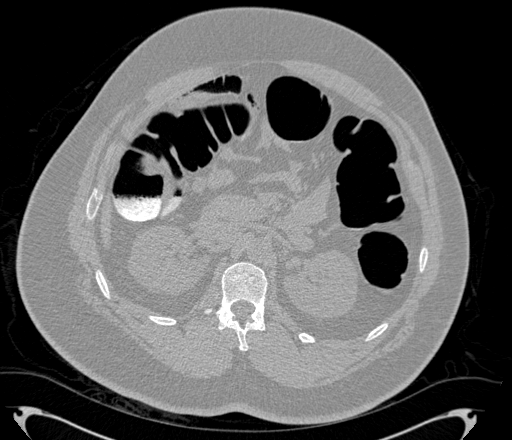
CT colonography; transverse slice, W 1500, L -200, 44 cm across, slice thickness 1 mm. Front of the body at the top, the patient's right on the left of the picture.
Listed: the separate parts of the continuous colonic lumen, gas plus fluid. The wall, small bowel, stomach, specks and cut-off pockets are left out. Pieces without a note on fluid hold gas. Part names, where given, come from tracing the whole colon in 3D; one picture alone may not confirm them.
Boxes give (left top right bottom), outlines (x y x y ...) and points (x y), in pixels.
Patient supine (face up): fluid settles along the posterior wall.
The slice lies about 11 cm above the iliac crests. 8 separate pieces of colon lumen.
| Part | Side | Place | Width | Content |
| --- | --- | --- | --- | --- |
| hepatic flexure | on the patient's right | (112 150 162 221) | 4.0 cm | 45% of it is fluid, tagged bright, near 510 HU, up to 25 mm deep, fluid at (112 193 161 221) |
| hepatic flexure | on the patient's right | outline (196 109 217 146 214 150 207 145 211 157 203 166 198 164 196 169 188 169 182 164 176 147 171 143 168 150 181 173 178 176 173 173 169 161 162 153 157 157 152 151 132 145 141 135 154 140 159 138 159 134 150 131 148 126 160 113 178 118 185 111) | 3.2 cm | gas |
| ascending colon near the hepatic flexure | on the patient's right | (173 190 180 210) | 0.6 cm | fluid fills about 80%, contrast-tagged, about 250 HU, up to 14 mm deep, fluid at (173 195 180 210) |
| transverse colon near the hepatic flexure | near the midline | outline (219 106 222 110 226 125 230 132 230 137 225 142 219 139 213 126 206 117 204 112 204 110 208 107) | 1.4 cm | gas |
| transverse colon | near the midline | (225 104 248 134) | 1.6 cm | gas |
| transverse colon | on the patient's left | (267 77 329 139) | 4.8 cm | gas |
| transverse colon | on the patient's left | (334 116 403 227) | 4.5 cm | gas |
| descending colon | on the patient's left | (358 232 407 287) | 4.1 cm | gas |
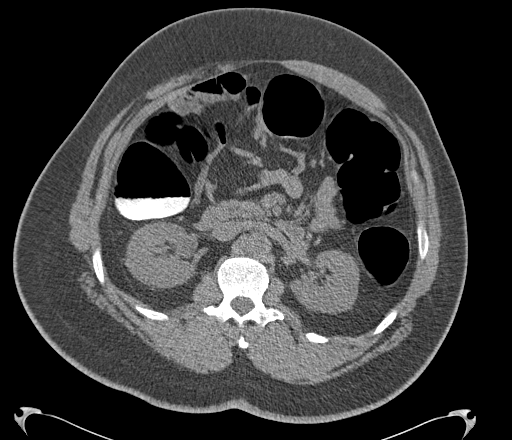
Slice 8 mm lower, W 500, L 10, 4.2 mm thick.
The open lumen of the colon shows in 6 places.
| Part | Side | Place | Width | Content |
| --- | --- | --- | --- | --- |
| ascending colon near the hepatic flexure | on the patient's right | (117 143 189 220) | 5.0 cm | fluid fills about 35%, tagged bright, near 390 HU, up to 23 mm deep, fluid at (117 194 189 220) |
| ascending colon near the hepatic flexure | on the patient's right | (150 119 173 138) | 1.5 cm | gas |
| hepatic flexure | on the patient's right | outline (191 129 196 131 201 136 204 142 204 151 202 155 197 158 189 145 185 134 186 131) | 1.3 cm | gas |
| transverse colon | on the patient's left | (263 76 321 135) | 4.2 cm | gas |
| transverse colon | on the patient's left | (327 110 398 221) | 3.7 cm | gas |
| descending colon | on the patient's left | (359 228 407 281) | 3.9 cm | gas |
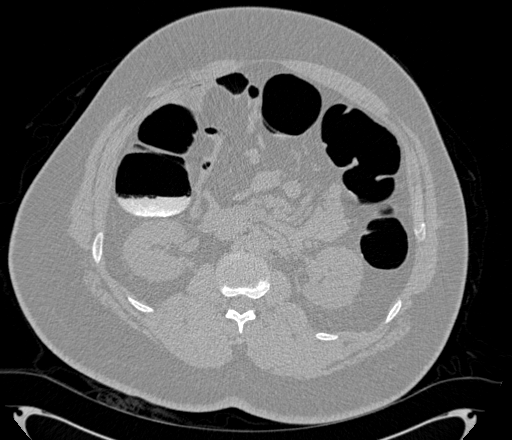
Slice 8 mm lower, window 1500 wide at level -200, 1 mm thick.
5 separate pieces of colon lumen.
| Part | Side | Place | Width | Content |
| --- | --- | --- | --- | --- |
| ascending colon near the hepatic flexure | on the patient's right | (116 153 190 217) | 5.5 cm | 35% of it is fluid, tagged (300 HU), up to 21 mm deep, fluid at (116 193 189 217) |
| ascending colon near the hepatic flexure | on the patient's right | (138 104 196 152) | 3.8 cm | gas |
| transverse colon | on the patient's left | (262 74 320 134) | 4.7 cm | gas |
| transverse colon | on the patient's left | (322 104 399 201) | 3.8 cm | gas |
| descending colon | on the patient's left | (361 218 407 268) | 3.5 cm | gas |